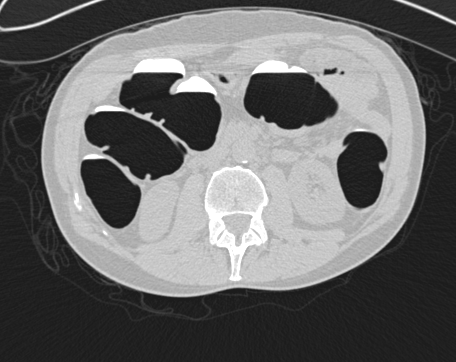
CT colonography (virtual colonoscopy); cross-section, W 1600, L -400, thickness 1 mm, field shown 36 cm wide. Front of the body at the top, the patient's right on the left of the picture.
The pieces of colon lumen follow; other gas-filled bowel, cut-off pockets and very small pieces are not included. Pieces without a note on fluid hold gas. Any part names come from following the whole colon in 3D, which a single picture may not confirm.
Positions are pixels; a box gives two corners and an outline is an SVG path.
Position: prone, as the fluid layers on the anterior side.
The slice lies about 6 cm above the top of the iliac crests. Colon lumen: 5 pieces.
Ascending colon, on the patient's right, at x1=81 y1=159 x2=140 y2=227: 3.4 cm wide, gas-filled; some tagged residue lies along the wall. Transverse colon, on the patient's right, at outline M103 106L122 108L123 112L159 128L178 148L179 143L185 152L178 168L153 179L149 172L140 178L126 164L104 152L110 148L108 144L92 143L86 135L85 122L96 108Z: 3.8 cm wide, fluid fills about 5%, tagged bright, near 920 HU, up to 7 mm deep, fluid at x1=93 y1=106 x2=122 y2=114. Transverse colon, on the patient's right, at outline M146 59H174L183 65L184 73L168 88L170 95H175L179 84L191 77L204 79L214 89L213 99L219 106L220 118L209 147L191 148L163 125V117L154 119L152 111L142 113L120 102L123 83L131 80L135 67Z: 4.1 cm wide, fluid fills about 20%, tagged bright, near 930 HU, up to 13 mm deep, fluid at x1=133 y1=59 x2=184 y2=75 and x1=176 y1=77 x2=215 y2=94. Transverse colon, on the patient's left, at x1=244 y1=60 x2=336 y2=128: 4.6 cm wide, 10% of it is fluid, tagged (970 HU), up to 12 mm deep, fluid at x1=253 y1=60 x2=306 y2=74. Descending colon, on the patient's left, at x1=337 y1=128 x2=386 y2=207: 3.2 cm wide.